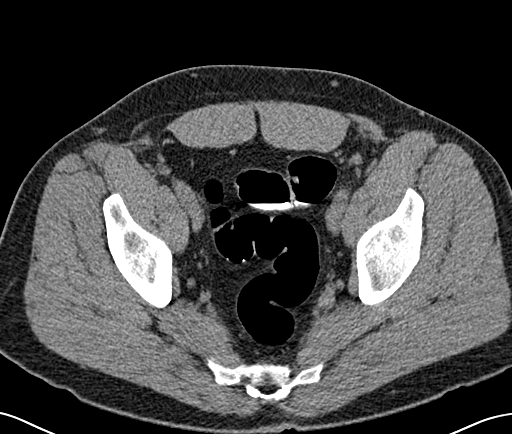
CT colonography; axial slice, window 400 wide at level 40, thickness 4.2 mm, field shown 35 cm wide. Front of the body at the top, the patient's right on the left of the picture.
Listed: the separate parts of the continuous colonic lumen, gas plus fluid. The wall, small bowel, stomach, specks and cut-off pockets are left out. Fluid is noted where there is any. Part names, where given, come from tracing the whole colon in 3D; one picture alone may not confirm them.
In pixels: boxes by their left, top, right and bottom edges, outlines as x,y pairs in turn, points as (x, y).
Patient supine: fluid settles along the posterior wall.
Height: about 12 cm below the top of the iliac crests. Colon lumen: 4 pieces.
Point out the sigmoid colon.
Near the midline, (l=214, t=211, r=226, b=223), 0.7 cm wide; sigmoid colon near the rectum, near the midline, outline (252,217,266,218,270,225,283,217,302,221,309,225,315,238,317,269,308,293,294,303,265,298,269,306,286,312,291,319,288,334,278,341,256,338,248,330,239,314,239,300,250,283,277,276,275,264,289,251,288,245,284,244,273,255,263,256,252,237,250,255,233,260,222,252,217,241,217,234,228,224,224,230,232,232,236,221), 2.6 cm wide; near the midline, (l=240, t=171, r=291, b=209), 2.4 cm wide, about 20% fluid, tagged (570 HU), up to 7 mm deep, fluid at (l=248, t=200, r=291, b=209); on the patient's left, (l=290, t=158, r=334, b=204), 2.3 cm wide.